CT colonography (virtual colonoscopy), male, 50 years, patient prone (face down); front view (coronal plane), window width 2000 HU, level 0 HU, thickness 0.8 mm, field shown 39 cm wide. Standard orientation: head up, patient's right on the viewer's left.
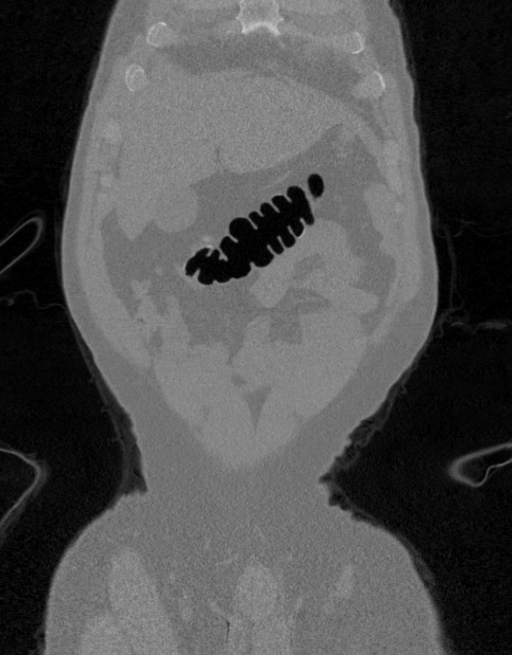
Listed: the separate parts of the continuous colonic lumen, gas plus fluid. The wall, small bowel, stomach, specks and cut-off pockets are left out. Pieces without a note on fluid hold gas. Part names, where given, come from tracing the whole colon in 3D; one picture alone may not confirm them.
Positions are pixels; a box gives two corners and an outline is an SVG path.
The open lumen of the colon shows in 2 places.
| Part | Side | Place | Width |
| --- | --- | --- | --- |
| transverse colon | across the midline | outline M290 187L301 190L312 218L299 217L298 235L286 226L294 240L290 246L278 234L282 250L267 243L272 255L267 264L250 260L244 275L223 282H201L199 267L187 273L189 260L204 249L206 257L216 250L217 258L227 261L223 239L239 240L230 233L231 222L246 219L257 230L250 214L263 217L264 203L279 213L273 198L291 203Z | 2.1 cm |
| transverse colon | on the patient's left | x1=309 y1=175 x2=322 y2=195 | 1.0 cm |